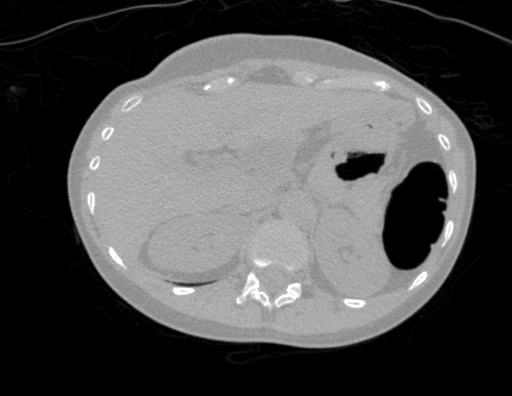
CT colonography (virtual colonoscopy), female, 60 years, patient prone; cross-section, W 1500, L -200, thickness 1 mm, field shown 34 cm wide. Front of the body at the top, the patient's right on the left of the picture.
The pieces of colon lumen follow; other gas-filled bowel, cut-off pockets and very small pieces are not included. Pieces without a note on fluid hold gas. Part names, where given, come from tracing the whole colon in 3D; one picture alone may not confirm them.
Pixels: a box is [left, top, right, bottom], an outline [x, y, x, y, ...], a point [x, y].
Height: about 15 cm above the iliac crests. One piece of colon lumen.
Loop of colon, on the patient's left, at [383, 162, 447, 268]: 3.7 cm wide.